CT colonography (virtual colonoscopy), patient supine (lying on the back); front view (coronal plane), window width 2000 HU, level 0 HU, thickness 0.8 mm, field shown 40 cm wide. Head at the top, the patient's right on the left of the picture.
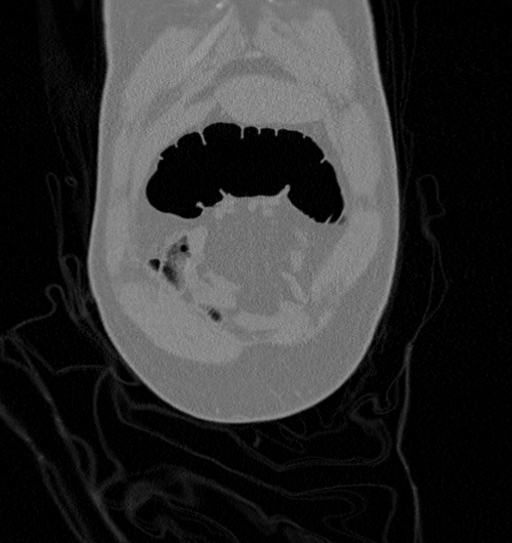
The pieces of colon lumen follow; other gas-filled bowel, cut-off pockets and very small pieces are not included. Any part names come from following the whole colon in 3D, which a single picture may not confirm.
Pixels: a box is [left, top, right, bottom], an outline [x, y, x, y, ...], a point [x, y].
The open lumen of the colon shows in one place.
Transverse colon, across the midline, at [147, 123, 342, 221]: 4.7 cm wide, gas-filled, no fluid.